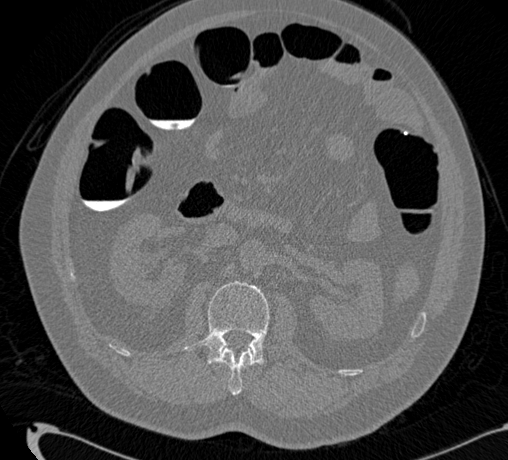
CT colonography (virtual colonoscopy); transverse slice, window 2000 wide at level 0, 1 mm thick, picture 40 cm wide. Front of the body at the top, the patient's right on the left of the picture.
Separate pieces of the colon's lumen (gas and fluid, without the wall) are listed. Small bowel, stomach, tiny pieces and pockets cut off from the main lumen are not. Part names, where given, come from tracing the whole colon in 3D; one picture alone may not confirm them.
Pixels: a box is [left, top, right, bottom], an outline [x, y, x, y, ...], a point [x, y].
Position: supine (face up), as the fluid layers on the back side.
The slice lies about 9 cm above the iliac crests. The open lumen of the colon shows in 6 places.
Ascending colon, on the patient's right, at outline [113, 108, 125, 111, 135, 121, 151, 141, 151, 148, 137, 144, 132, 151, 124, 178, 125, 202, 109, 209, 93, 209, 83, 202, 80, 179, 89, 146, 92, 144, 96, 149, 107, 141, 92, 137, 97, 122, 105, 111]: 3.5 cm wide, about 10% fluid, contrast-tagged, about 1170 HU, up to 10 mm deep, fluid at [83, 197, 126, 209]. Ascending colon, on the patient's right, at [132, 168, 150, 192]: 0.8 cm wide, no fluid. Transverse colon, on the patient's right, at [136, 61, 200, 129]: 4.6 cm wide, fluid fills about 10%, tagged (1030 HU), up to 9 mm deep, fluid at [151, 118, 193, 129]. Transverse colon, near the midline, at [195, 27, 249, 86]: 3.7 cm wide, gas-filled, no fluid. Descending colon, on the patient's left, at [374, 129, 437, 208]: 4.0 cm wide, gas only. Descending colon, on the patient's left, at [402, 213, 430, 232]: 1.4 cm wide, gas only.